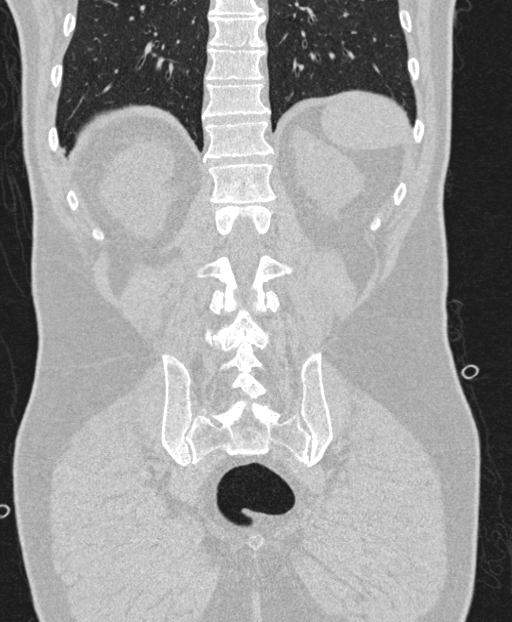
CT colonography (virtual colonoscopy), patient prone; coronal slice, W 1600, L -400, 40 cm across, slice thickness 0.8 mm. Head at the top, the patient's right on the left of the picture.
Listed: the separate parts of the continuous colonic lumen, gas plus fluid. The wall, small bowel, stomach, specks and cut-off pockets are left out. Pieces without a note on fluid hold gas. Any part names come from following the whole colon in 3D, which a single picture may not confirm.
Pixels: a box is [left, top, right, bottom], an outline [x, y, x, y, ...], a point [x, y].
One piece of colon lumen.
1. Rectum, near the midline: [217, 463, 293, 524]; 3.5 cm wide.